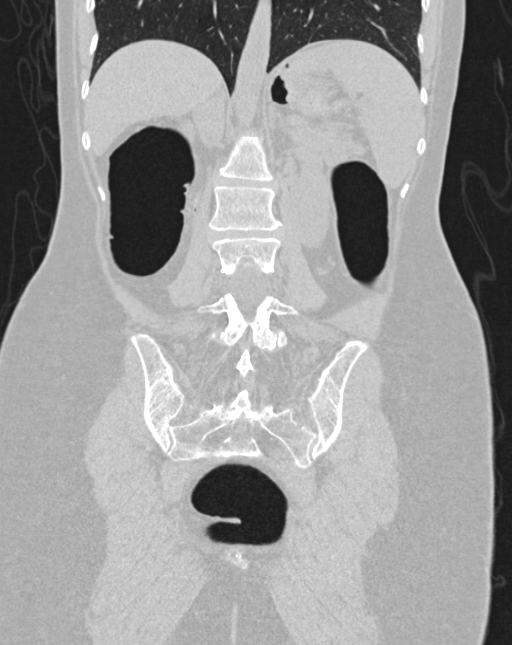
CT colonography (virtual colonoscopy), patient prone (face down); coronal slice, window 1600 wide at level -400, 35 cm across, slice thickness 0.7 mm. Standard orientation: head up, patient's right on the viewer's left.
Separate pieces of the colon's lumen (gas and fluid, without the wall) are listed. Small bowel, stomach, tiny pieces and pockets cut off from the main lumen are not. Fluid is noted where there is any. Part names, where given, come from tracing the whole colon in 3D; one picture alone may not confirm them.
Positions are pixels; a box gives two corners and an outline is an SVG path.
Colon lumen: 3 pieces.
1. Hepatic flexure running into the ascending colon, on the patient's right: x1=109 y1=126 x2=193 y2=275; 5.2 cm wide.
2. Rectum near the sigmoid colon, near the midline: x1=192 y1=465 x2=285 y2=543; 3.5 cm wide.
3. Descending colon, on the patient's left: x1=332 y1=162 x2=387 y2=282; 3.5 cm wide.